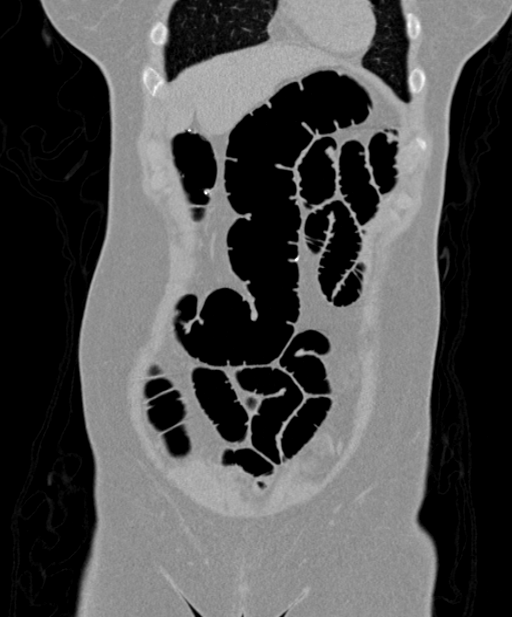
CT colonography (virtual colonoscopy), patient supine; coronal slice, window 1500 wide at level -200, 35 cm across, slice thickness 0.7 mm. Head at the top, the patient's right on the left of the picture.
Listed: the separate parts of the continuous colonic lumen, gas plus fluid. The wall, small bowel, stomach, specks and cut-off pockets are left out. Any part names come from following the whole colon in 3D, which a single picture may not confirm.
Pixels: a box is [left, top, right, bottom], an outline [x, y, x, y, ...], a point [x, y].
Colon lumen: 5 pieces.
Cecum, on the patient's right, at [146, 379, 170, 397]: 0.9 cm wide, gas-filled, no fluid. Cecum, on the patient's right, at [148, 391, 183, 430]: 2.0 cm wide, filled with gas. Cecum, on the patient's right, at [164, 426, 188, 454]: 1.4 cm wide, gas only. Right colic (hepatic) flexure, on the patient's right, at [173, 132, 216, 204]: 2.6 cm wide, filled with gas. Transverse colon, across the midline, at outline [319, 71, 346, 76, 370, 104, 362, 121, 351, 118, 340, 127, 334, 118, 330, 132, 301, 121, 310, 141, 292, 166, 273, 165, 291, 171, 295, 192, 288, 198, 300, 219, 297, 240, 286, 241, 297, 253, 286, 260, 297, 267, 297, 286, 291, 289, 298, 314, 285, 321, 292, 333, 267, 363, 201, 361, 176, 329, 177, 307, 185, 296, 196, 297, 193, 317, 178, 321, 185, 335, 194, 322, 204, 323, 201, 311, 218, 289, 241, 296, 251, 321, 259, 315, 251, 281, 234, 271, 229, 255, 230, 228, 252, 216, 236, 211, 228, 198, 225, 163, 238, 161, 227, 156, 230, 133, 262, 105, 271, 109, 271, 98, 286, 85, 296, 82, 302, 91, 302, 80]: 3.8 cm wide, no fluid.